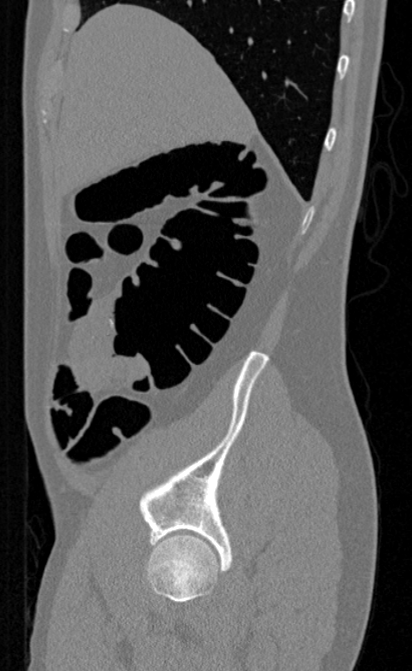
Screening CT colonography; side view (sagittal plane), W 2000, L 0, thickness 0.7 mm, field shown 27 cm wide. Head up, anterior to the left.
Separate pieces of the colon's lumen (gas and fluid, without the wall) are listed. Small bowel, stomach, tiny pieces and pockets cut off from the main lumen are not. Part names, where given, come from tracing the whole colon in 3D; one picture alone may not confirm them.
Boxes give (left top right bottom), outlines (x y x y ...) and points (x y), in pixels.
Position: prone, as the fluid layers on the anterior side.
The plane lies 9 cm right of the midline. The open lumen of the colon shows in 2 places.
Stretch from the ascending colon to the cecum at outline (201 201 245 202 245 216 230 219 251 233 232 236 254 243 257 258 246 263 253 267 246 283 215 272 245 289 241 304 230 317 205 305 228 320 227 328 214 342 190 323 211 350 197 364 177 342 174 347 190 369 180 382 160 388 153 377 115 368 107 352 83 344 73 331 92 302 125 278 138 287 141 264 159 266 150 256 159 237 175 251 182 248 179 239 161 232 167 220 190 208 219 216 198 205): 5.3 cm wide, about 15% fluid, untagged (30 HU), fluid at outline (120 284 122 295 116 299 113 310 117 332 113 341 114 351 127 357 140 353 148 361 153 377 151 380 135 377 123 369 115 368 107 362 107 352 83 344 74 335 75 325 85 321 92 302 102 300 104 295). Transverse colon running into the hepatic flexure at outline (206 142 244 146 237 154 239 161 252 152 255 159 251 168 264 172 264 187 245 197 214 197 209 194 223 187 223 181 212 181 202 192 194 183 186 195 168 193 159 203 115 221 88 221 78 216 75 201 83 189 156 155): 2.9 cm wide, no fluid.